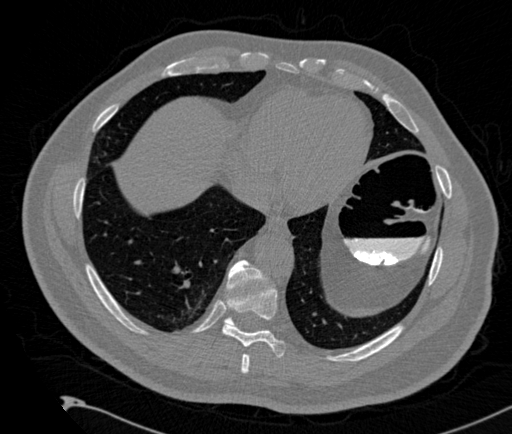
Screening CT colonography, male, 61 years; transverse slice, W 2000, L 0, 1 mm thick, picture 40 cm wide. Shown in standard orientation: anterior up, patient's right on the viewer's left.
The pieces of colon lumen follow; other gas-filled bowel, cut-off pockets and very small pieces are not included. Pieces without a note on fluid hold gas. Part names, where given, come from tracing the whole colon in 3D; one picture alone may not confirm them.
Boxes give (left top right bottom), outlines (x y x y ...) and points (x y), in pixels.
Patient supine (face up): fluid settles along the posterior wall.
Height: about 21 cm above the iliac crests. The open lumen of the colon shows in one place.
1. Descending colon running into the left colic (splenic) flexure, on the patient's left: (339 155 435 265); 3.4 cm wide; fluid fills about 25%, contrast-tagged, about 590 HU, up to 25 mm deep, fluid at (416 207 425 212) and (344 234 425 265).